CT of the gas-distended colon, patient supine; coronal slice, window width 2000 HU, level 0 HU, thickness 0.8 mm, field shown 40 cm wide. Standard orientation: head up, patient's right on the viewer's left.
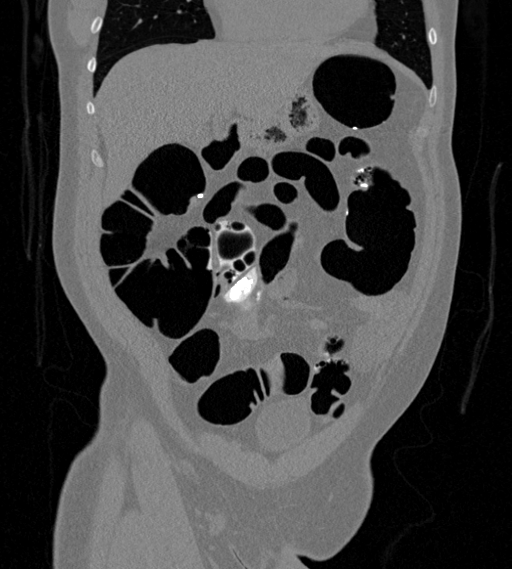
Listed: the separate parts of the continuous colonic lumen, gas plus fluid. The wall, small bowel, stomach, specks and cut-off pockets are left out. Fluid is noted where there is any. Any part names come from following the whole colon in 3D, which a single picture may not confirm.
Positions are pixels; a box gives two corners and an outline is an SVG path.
13 separate pieces of colon lumen.
Colon, on the patient's right, at x1=101 y1=201 x2=151 y2=265: 2.7 cm wide. Colon, on the patient's right, at x1=109 y1=268 x2=126 y2=285: 0.9 cm wide. Colon, on the patient's right, at outline M223 221L239 222L253 236L250 266L256 272L254 289L261 292L257 307L238 314L234 312L236 307L226 301L225 294L236 280L229 281L225 272L217 274L220 264L210 235L207 262L212 268L211 291L200 317L177 338L160 331L157 317L151 318L150 326L145 324L115 289L145 260L150 267L158 259L168 269L166 252L170 249L191 269V263L178 248V240L194 227H204L212 234Z: 4.6 cm wide, 25% of it is fluid, tagged bright, near 480 HU, fluid at x1=207 y1=222 x2=261 y2=313 and x1=206 y1=262 x2=212 y2=270. Colon, on the patient's right, at x1=122 y1=190 x2=152 y2=214: 0.7 cm wide. Colon, on the patient's right, at x1=132 y1=144 x2=204 y2=214: 4.5 cm wide. Colon, on the patient's right, at x1=169 y1=329 x2=218 y2=382: 3.1 cm wide. Colon, near the midline, at x1=198 y1=368 x2=262 y2=424: 3.5 cm wide. Colon, near the midline, at x1=261 y1=370 x2=268 y2=394: 0.3 cm wide. Colon, on the patient's left, at x1=281 y1=353 x2=308 y2=393: 1.8 cm wide. Colon, on the patient's left, at outline M331 361L335 364L340 361L341 365L347 366L342 373L348 378L350 384L344 393L339 392L333 387L329 392L332 396L338 398L329 405L326 412L316 413L311 405L312 395L318 390L316 386L311 387L313 379L315 375L320 373L321 368Z: 1.9 cm wide. Colon, on the patient's left, at x1=313 y1=56 x2=395 y2=127: 5.3 cm wide. Colon, on the patient's left, at outline M368 168L386 172L407 192L409 203L404 208L412 213L415 225L405 271L390 289L380 294L363 293L351 281L326 271L321 261L324 248L333 240L342 239L355 252L364 249L349 237L346 220L349 195L370 187L355 183L360 178H356L357 171Z: 4.6 cm wide, a trace of fluid. Colon, on the patient's left, at x1=327 y1=339 x2=341 y2=351: 0.5 cm wide.